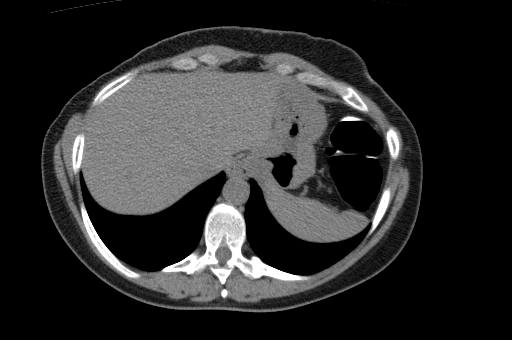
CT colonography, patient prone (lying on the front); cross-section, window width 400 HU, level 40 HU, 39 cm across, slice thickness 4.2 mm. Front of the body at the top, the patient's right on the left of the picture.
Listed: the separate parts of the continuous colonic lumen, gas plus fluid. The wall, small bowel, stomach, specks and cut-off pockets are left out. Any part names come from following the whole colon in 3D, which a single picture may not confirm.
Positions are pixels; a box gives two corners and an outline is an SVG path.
The slice lies about 19 cm above the iliac crests. The open lumen of the colon shows in 2 places.
Splenic flexure, on the patient's left, at x1=331 y1=122 x2=381 y2=154: 2.2 cm wide, gas, with bright residue at its wall. Splenic flexure, on the patient's left, at x1=331 y1=156 x2=380 y2=203: 3.2 cm wide, no fluid.